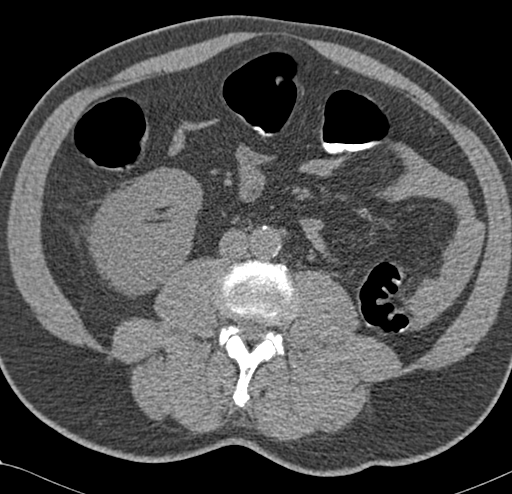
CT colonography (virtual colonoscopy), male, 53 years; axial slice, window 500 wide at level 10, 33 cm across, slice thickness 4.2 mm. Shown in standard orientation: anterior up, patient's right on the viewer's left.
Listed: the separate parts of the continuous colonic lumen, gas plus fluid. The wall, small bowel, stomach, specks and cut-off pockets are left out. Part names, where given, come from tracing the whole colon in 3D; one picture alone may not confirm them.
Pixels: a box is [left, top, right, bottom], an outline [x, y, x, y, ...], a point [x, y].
Patient supine (face up): fluid settles along the back wall.
Level: about 4 cm above the iliac crests. 5 separate pieces of colon lumen.
| Part | Side | Place | Width | Content |
| --- | --- | --- | --- | --- |
| ascending colon | on the patient's right | [76, 99, 143, 166] | 3.5 cm | no fluid |
| transverse colon | near the midline | [224, 54, 294, 129] | 3.1 cm | gas-filled; some tagged residue lies along the wall |
| transverse colon | on the patient's left | [324, 91, 375, 151] | 2.9 cm | about 15% fluid, contrast-tagged, about 700 HU, up to 8 mm deep, fluid at [324, 140, 372, 151] |
| descending colon | on the patient's left | outline [383, 264, 391, 266, 397, 273, 397, 277, 394, 274, 389, 277, 389, 283, 396, 288, 394, 291, 391, 291, 386, 284, 382, 283, 379, 289, 386, 295, 378, 295, 373, 300, 376, 307, 380, 308, 388, 304, 392, 307, 385, 313, 384, 324, 378, 324, 370, 322, 367, 319, 362, 309, 363, 301, 361, 295, 363, 287, 369, 280, 371, 273] | 1.1 cm | filled with gas |
| descending colon | on the patient's left | [388, 316, 406, 330] | 0.7 cm | no fluid |